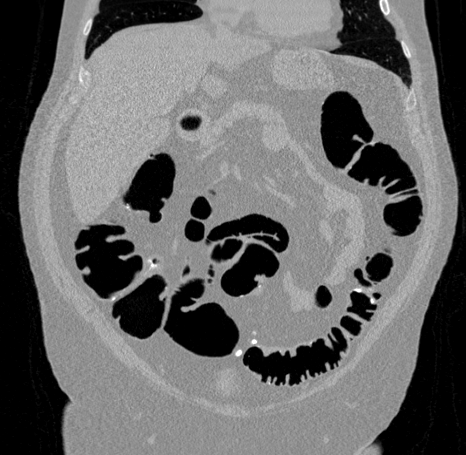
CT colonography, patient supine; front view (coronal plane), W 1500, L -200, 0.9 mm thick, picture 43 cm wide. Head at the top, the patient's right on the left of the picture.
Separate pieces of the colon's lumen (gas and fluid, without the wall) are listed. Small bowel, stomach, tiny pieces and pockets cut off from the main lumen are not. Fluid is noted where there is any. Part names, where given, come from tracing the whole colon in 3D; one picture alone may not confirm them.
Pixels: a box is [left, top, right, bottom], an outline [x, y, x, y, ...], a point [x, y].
14 separate pieces of colon lumen.
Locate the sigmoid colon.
On the patient's right, outline [196, 280, 201, 280, 201, 294, 190, 296, 194, 302, 182, 305, 179, 309, 186, 313, 207, 303, 219, 305, 234, 323, 238, 335, 227, 354, 198, 354, 175, 341, 164, 328, 172, 297, 181, 291, 180, 288], 4.5 cm wide; near the midline, outline [229, 239, 241, 241, 240, 247, 231, 257, 225, 259, 221, 258, 219, 260, 213, 258, 212, 255, 214, 249, 218, 245, 220, 248, 222, 248, 225, 241], 1.3 cm wide; near the midline, outline [251, 244, 269, 250, 278, 262, 278, 266, 274, 273, 269, 276, 264, 273, 255, 274, 253, 280, 256, 285, 248, 292, 238, 295, 229, 294, 221, 285, 222, 277, 240, 260, 246, 248], 2.7 cm wide; on the patient's left, outline [332, 328, 339, 329, 346, 344, 338, 352, 337, 365, 333, 362, 331, 368, 326, 361, 325, 370, 315, 371, 313, 376, 306, 369, 298, 383, 289, 383, 289, 372, 284, 383, 276, 384, 278, 377, 270, 375, 264, 381, 261, 373, 244, 363, 244, 355, 252, 347, 263, 357, 276, 352, 283, 357, 288, 351, 291, 358, 300, 346, 310, 348, 321, 339, 333, 350, 328, 335, 338, 341], 2.2 cm wide; on the patient's left, outline [343, 316, 347, 316, 360, 323, 356, 335, 341, 325, 341, 319], 1.1 cm wide; on the patient's left, outline [353, 292, 365, 295, 368, 298, 369, 303, 371, 305, 375, 305, 375, 308, 366, 308, 364, 310, 366, 313, 372, 313, 368, 317, 368, 320, 357, 313, 347, 309, 353, 305, 351, 299, 351, 294], 1.4 cm wide, gas, with bright residue at its wall; on the patient's left, [355, 269, 370, 285], 0.7 cm wide; on the patient's left, [366, 254, 391, 281], 1.9 cm wide.
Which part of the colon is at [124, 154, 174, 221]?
Transverse colon running into the right colic (hepatic) flexure, 3.4 cm wide.
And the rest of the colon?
Ascending colon near the cecum, on the patient's right, outline [100, 225, 123, 228, 123, 233, 109, 233, 104, 238, 106, 242, 129, 241, 133, 245, 128, 253, 117, 255, 120, 260, 126, 261, 136, 255, 141, 259, 140, 269, 134, 272, 127, 285, 112, 291, 107, 297, 98, 294, 85, 281, 84, 275, 89, 275, 91, 269, 87, 265, 78, 267, 76, 260, 76, 255, 90, 248, 88, 244, 76, 247, 81, 231], 3.3 cm wide.
Cecum, on the patient's right, outline [153, 275, 157, 275, 158, 278, 159, 276, 164, 284, 157, 295, 157, 298, 163, 302, 163, 311, 159, 326, 150, 335, 141, 338, 121, 328, 120, 317, 116, 318, 113, 315, 113, 306], 3.9 cm wide, a trace of fluid.
Descending colon running into the left colic (splenic) flexure, on the patient's left, [321, 92, 372, 167], 3.6 cm wide.
Descending colon, on the patient's left, outline [377, 143, 390, 146, 397, 153, 413, 177, 413, 186, 387, 193, 386, 189, 400, 180, 399, 177, 383, 185, 386, 178, 383, 175, 375, 185, 372, 185, 368, 177, 361, 181, 348, 173, 360, 159, 365, 146, 374, 146], 2.9 cm wide.
Junction of the sigmoid and descending colon, on the patient's left, [384, 196, 421, 235], 2.7 cm wide.